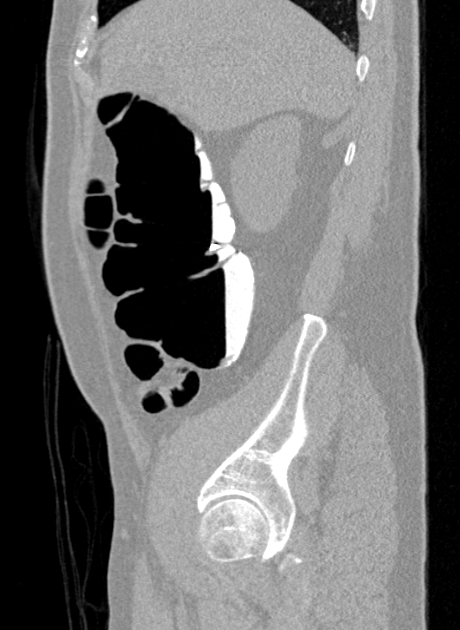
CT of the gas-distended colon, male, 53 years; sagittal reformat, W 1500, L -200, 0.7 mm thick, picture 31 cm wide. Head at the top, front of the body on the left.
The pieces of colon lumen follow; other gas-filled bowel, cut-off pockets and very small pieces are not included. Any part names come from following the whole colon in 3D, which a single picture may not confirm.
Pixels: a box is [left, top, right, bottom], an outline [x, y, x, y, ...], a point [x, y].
The fluid lies against the posterior wall of the bowel, so the patient is supine.
The plane lies 8 cm right of the midline. 5 separate pieces of colon lumen.
Transverse colon at [85, 196, 112, 228]: 1.9 cm wide, no fluid. Transverse colon at [87, 181, 102, 192]: 0.8 cm wide, filled with gas. Transverse colon at [88, 230, 107, 247]: 0.9 cm wide, gas only. Right colic (hepatic) flexure at outline [119, 93, 130, 93, 130, 99, 115, 114, 114, 117, 106, 123, 103, 123, 98, 115, 98, 107, 100, 101, 104, 98, 115, 96]: 1.3 cm wide, no fluid. Stretch from the ascending colon to the cecum at [103, 96, 254, 367]: 6.9 cm wide, fluid fills about 15%, tagged (630 HU), up to 26 mm deep, fluid at outline [193, 137, 198, 139, 199, 150, 203, 151, 209, 160, 212, 181, 220, 185, 235, 227, 230, 241, 214, 241, 213, 243, 218, 247, 211, 250, 208, 249, 212, 229, 211, 195, 207, 187, 200, 187, 199, 185, 200, 163, 194, 152] and [217, 252, 254, 360].